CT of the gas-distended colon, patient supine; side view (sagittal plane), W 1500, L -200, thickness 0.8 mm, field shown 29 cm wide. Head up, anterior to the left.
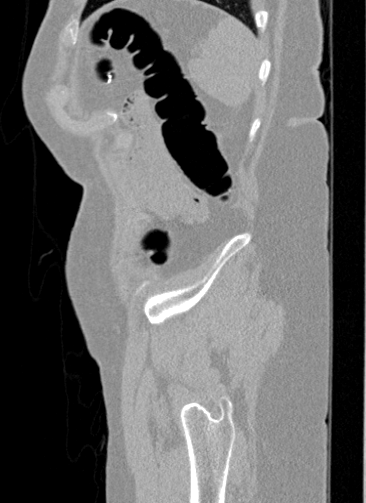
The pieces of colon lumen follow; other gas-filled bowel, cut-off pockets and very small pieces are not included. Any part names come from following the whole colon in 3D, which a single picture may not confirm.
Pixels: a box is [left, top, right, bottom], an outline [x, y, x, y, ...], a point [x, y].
The plane lies 10 cm left of the midline. 3 separate pieces of colon lumen.
1. Loop of colon: outline [117, 8, 142, 17, 159, 38, 162, 49, 173, 57, 181, 77, 203, 109, 200, 124, 214, 135, 216, 149, 226, 164, 222, 176, 228, 176, 230, 184, 225, 191, 212, 195, 199, 187, 170, 153, 162, 130, 168, 119, 156, 111, 157, 102, 168, 94, 155, 97, 146, 92, 144, 82, 156, 73, 145, 72, 154, 62, 142, 68, 135, 66, 134, 56, 141, 50, 128, 48, 134, 34, 120, 48, 110, 43, 111, 27, 106, 31, 106, 39, 99, 39, 101, 43, 93, 41, 92, 31, 101, 16]; 3.4 cm wide; no fluid.
2. Loop of colon: [98, 60, 110, 78]; 0.8 cm wide; gas-filled, no fluid.
3. Loop of colon: outline [154, 230, 155, 232, 156, 230, 159, 230, 160, 232, 166, 234, 165, 235, 167, 239, 167, 245, 162, 251, 166, 256, 163, 262, 155, 262, 151, 258, 151, 256, 157, 250, 153, 248, 145, 248, 145, 244, 143, 242, 147, 236]; 1.4 cm wide; filled with gas.